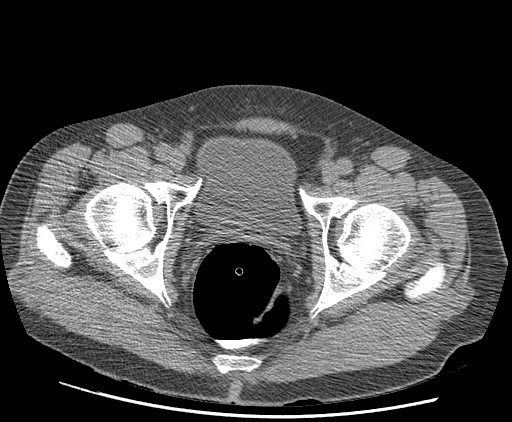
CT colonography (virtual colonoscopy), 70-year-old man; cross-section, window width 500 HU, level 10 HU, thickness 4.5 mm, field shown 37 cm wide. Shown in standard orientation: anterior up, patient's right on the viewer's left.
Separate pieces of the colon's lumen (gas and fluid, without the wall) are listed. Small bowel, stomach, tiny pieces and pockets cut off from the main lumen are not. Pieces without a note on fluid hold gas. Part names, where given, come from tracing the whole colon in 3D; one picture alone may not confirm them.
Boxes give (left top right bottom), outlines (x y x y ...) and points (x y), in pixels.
The fluid lies against the back wall of the bowel, so the patient is supine (face up).
Level: about 15 cm below the top of the iliac crests. One piece of colon lumen.
1. Rectum, near the midline: (194 244 284 347); 5.2 cm wide; about 5% fluid, tagged (1030 HU), up to 9 mm deep, fluid at (217 336 260 347).